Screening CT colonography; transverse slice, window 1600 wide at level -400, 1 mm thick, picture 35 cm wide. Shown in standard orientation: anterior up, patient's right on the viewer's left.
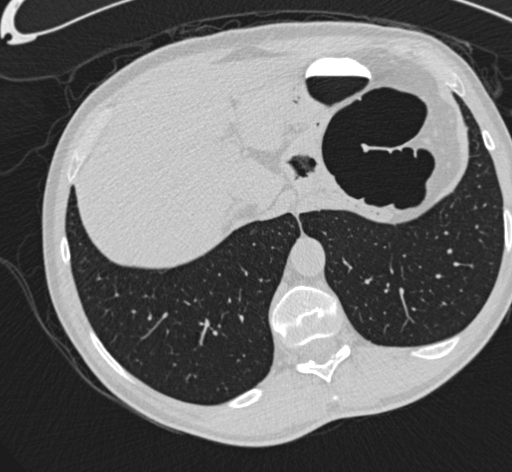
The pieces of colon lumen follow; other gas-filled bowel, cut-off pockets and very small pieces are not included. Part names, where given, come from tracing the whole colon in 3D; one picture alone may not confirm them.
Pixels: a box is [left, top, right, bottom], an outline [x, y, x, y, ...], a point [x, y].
Position: prone (lying on the front), as the fluid layers on the front side.
The slice lies about 16 cm above the top of the iliac crests. Colon lumen: 2 pieces.
1. Transverse colon, near the midline: [306, 58, 369, 104]; 3.0 cm wide; 45% of it is fluid, contrast-tagged, about 900 HU, up to 14 mm deep, fluid at [306, 58, 369, 78].
2. Splenic flexure running into the transverse colon, on the patient's left: [322, 88, 433, 208]; 3.9 cm wide; no fluid.